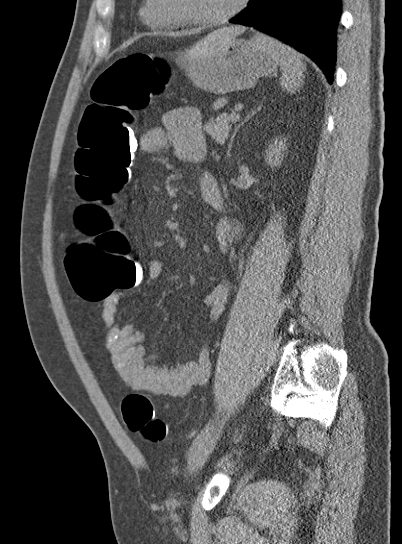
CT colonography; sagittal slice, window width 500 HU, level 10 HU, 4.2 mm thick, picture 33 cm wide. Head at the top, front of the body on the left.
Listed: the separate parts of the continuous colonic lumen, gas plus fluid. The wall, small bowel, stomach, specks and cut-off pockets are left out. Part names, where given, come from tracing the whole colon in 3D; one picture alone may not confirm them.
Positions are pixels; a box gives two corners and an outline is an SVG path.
The fluid lies against the posterior wall of the bowel, so the patient is supine (lying on the back).
The plane lies 5 cm left of the midline. 8 separate pieces of colon lumen.
1. Transverse colon: outline M80 245L88 246L104 256L135 261L141 270L139 282L126 287L116 286L104 297L96 300L86 299L76 291L65 264L68 254Z; 3.7 cm wide; fluid fills about 5%, contrast-tagged, about 990 HU, up to 7 mm deep, fluid at x1=133 y1=261 x2=141 y2=284.
2. Transverse colon: x1=75 y1=106 x2=136 y2=199; 3.5 cm wide; 5% of it is fluid, tagged bright, near 1170 HU, up to 8 mm deep, fluid at x1=127 y1=129 x2=136 y2=157.
3. Transverse colon: x1=76 y1=206 x2=108 y2=234; 2.1 cm wide; filled with gas.
4. Transverse colon: x1=91 y1=55 x2=162 y2=108; 3.7 cm wide; filled with gas.
5. Transverse colon: x1=98 y1=232 x2=127 y2=251; 1.5 cm wide; gas only.
6. Sigmoid colon: x1=122 y1=395 x2=151 y2=430; 2.3 cm wide; gas only.
7. Sigmoid colon: x1=144 y1=421 x2=164 y2=439; 1.3 cm wide; gas-filled, no fluid.
8. Transverse colon near the left colic (splenic) flexure: x1=157 y1=62 x2=166 y2=78; 0.6 cm wide; filled with gas.